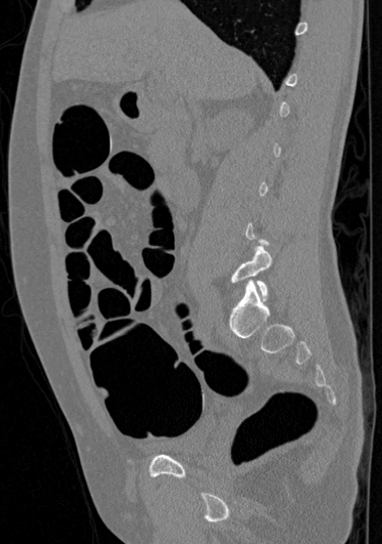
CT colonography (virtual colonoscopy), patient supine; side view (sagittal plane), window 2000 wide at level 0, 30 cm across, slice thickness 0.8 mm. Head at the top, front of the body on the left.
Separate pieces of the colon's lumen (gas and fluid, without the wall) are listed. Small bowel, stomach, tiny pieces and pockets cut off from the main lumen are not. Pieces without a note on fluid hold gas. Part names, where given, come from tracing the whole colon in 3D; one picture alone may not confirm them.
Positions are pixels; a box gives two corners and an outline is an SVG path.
The plane lies 3 cm right of the midline. 7 separate pieces of colon lumen.
| Part | Place | Width |
| --- | --- | --- |
| colon | x1=53 y1=106 x2=108 y2=175 | 4.3 cm |
| colon | x1=90 y1=324 x2=201 y2=437 | 5.8 cm |
| colon | outline M126 319L131 321L110 334L100 338L101 333L108 322Z | 0.8 cm |
| colon | x1=176 y1=304 x2=188 y2=318 | 0.8 cm |
| colon | x1=185 y1=332 x2=201 y2=353 | 0.8 cm |
| colon | outline M204 350L225 355L245 372L247 381L242 390L236 394L226 395L209 386L205 379L204 371L195 362L197 355Z | 2.6 cm |
| colon | outline M286 392L304 395L314 404L316 417L312 426L296 439L272 447L252 459L235 463L231 452L240 425L261 410L273 395Z | 3.6 cm |